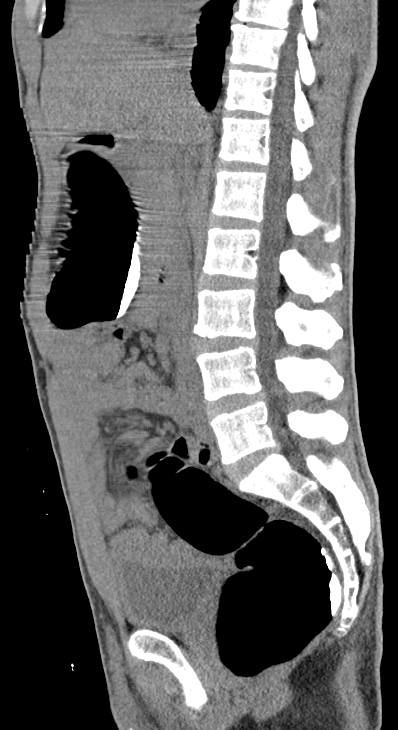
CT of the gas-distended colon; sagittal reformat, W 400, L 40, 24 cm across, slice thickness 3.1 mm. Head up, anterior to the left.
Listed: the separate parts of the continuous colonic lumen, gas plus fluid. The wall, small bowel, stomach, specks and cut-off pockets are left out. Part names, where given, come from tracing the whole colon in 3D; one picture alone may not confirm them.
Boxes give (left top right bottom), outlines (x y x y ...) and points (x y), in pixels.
The fluid lies against the back wall of the bowel, so the patient is supine.
The plane lies in the midline. The open lumen of the colon shows in 3 places.
1. Transverse colon near the hepatic flexure: outline (80 155 101 160 121 183 133 218 133 222 128 222 133 228 130 236 137 239 138 275 135 290 120 316 87 318 77 325 62 325 49 314 53 283 68 268 69 259 78 257 76 246 91 247 83 236 98 235 86 226 91 217 78 217 84 213 89 197 75 195 76 186 70 176); 4.2 cm wide; 10% of it is fluid, tagged (760 HU), fluid at (115 239 138 317).
2. Sigmoid colon: outline (165 460 179 464 167 474 166 480 186 469 201 472 233 497 257 508 264 519 232 549 209 552 200 548 172 526 157 501 160 481 153 473); 3.8 cm wide; filled with gas.
3. Rectum near the sigmoid colon: (219 521 339 673); 5.6 cm wide; a little fluid, contrast-tagged, about 1010 HU, up to 8 mm deep, fluid at (327 574 339 616).